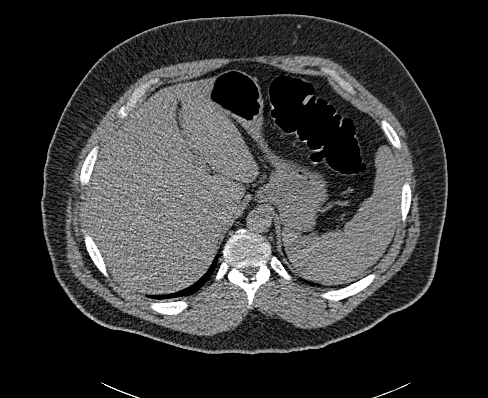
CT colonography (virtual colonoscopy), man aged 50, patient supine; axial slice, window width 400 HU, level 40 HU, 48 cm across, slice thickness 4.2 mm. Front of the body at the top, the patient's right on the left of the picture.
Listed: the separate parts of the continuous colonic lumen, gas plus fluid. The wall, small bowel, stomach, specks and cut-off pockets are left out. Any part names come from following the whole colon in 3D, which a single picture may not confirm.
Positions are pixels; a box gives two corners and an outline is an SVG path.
Height: about 18 cm above the iliac crests. Colon lumen: one piece.
1. Splenic flexure running into the transverse colon, on the patient's left: outline M279 77L311 86L313 89L309 88L300 102L302 107L313 97L314 105L322 100L332 108V118L339 116L337 128L342 127L344 120L350 121L353 127L351 137L356 142V157L360 161L351 172L332 166L326 155L314 160L311 156L323 152L325 144L313 148L308 144V138H300L298 128L286 131L276 122L277 118L272 115L276 107L271 99V86Z; 3.4 cm wide; no fluid.
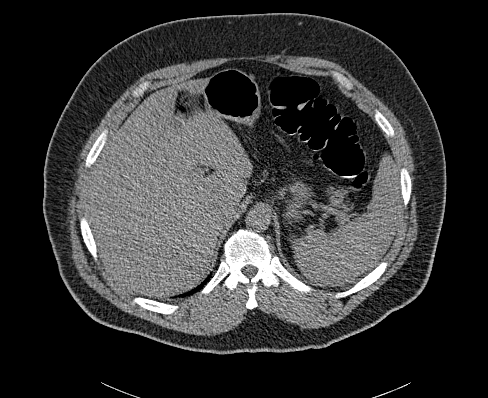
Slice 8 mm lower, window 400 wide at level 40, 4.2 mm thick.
3 separate pieces of colon lumen.
1. Transverse colon, on the patient's left: x1=271 y1=77 x2=318 y2=105; 2.5 cm wide; gas-filled, no fluid.
2. Splenic flexure, on the patient's left: outline M316 99L325 101L324 108L330 105L335 109L327 119L330 122L336 116L339 117L331 129L333 131L339 128L345 118L354 125L355 132L344 137L357 138L351 143L357 145L355 148L363 158L358 172L340 174L327 166L322 155L330 150L327 147L329 136L320 147L314 148L309 145L312 134L305 139L301 137V123L293 132H289L276 122L285 113L275 114L274 110L301 112L311 101L308 107L313 110Z; 3.0 cm wide; gas, with bright residue at its wall.
3. Descending colon near the splenic flexure, on the patient's left: x1=355 y1=173 x2=366 y2=185; 0.8 cm wide; gas-filled, no fluid.
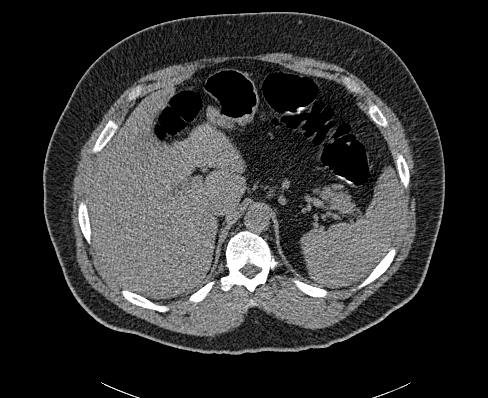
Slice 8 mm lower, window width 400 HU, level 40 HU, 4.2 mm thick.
Colon lumen: 5 pieces.
1. Hepatic flexure, on the patient's right: outline M168 109H170L183 122V125L177 128L170 125L169 126L173 129L172 132L168 130L166 127H164L161 121V118H165L164 113Z; 1.3 cm wide; gas only.
2. Hepatic flexure, on the patient's right: x1=171 y1=93 x2=200 y2=119; 2.2 cm wide; gas-filled, no fluid.
3. Transverse colon, on the patient's left: x1=264 y1=74 x2=315 y2=110; 3.3 cm wide; gas-filled; some tagged residue lies along the wall.
4. Splenic flexure, on the patient's left: outline M316 105L320 107L317 113L318 116L322 114L325 110L330 111V114L329 117L323 121L320 126L311 133H308L309 129L312 126V121H309V116L313 112V109Z; 1.1 cm wide; gas only.
5. Descending colon running into the splenic flexure, on the patient's left: outline M346 136H352V138L343 143L347 148H351L353 142L356 141L358 143L356 147L359 149L362 147L364 150L367 169L365 172L366 177L362 182L357 183L356 180L349 179L348 175L337 173L335 166L326 157L324 160L327 163L322 160L325 147Z; 2.7 cm wide; gas-filled; some tagged residue lies along the wall.